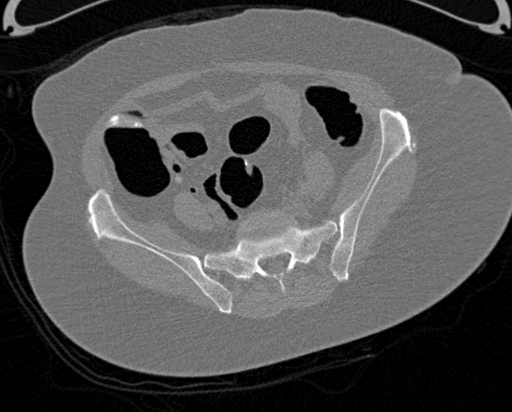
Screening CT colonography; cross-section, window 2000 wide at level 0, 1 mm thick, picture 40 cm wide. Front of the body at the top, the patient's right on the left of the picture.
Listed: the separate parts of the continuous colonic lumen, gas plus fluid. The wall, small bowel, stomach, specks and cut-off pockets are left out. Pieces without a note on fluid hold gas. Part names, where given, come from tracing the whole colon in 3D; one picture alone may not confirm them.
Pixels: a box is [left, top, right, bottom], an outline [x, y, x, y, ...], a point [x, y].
The fluid lies against the front wall of the bowel, so the patient is prone.
The slice lies about 3 cm below the top of the iliac crests. 4 separate pieces of colon lumen.
| Part | Side | Place | Width | Content |
| --- | --- | --- | --- | --- |
| cecum | on the patient's right | outline [113, 115, 141, 123, 148, 136, 155, 141, 169, 177, 168, 183, 158, 192, 140, 195, 128, 190, 121, 182, 105, 141, 104, 126] | 3.6 cm | 10% of it is fluid, tagged bright, near 300 HU, up to 12 mm deep, fluid at [104, 115, 144, 130] |
| sigmoid colon | near the midline | [220, 157, 261, 206] | 2.2 cm | gas |
| sigmoid colon | near the midline | [229, 117, 269, 153] | 2.5 cm | gas |
| junction of the sigmoid and descending colon | on the patient's left | outline [310, 87, 334, 88, 347, 93, 348, 101, 355, 106, 354, 113, 359, 114, 361, 119, 361, 130, 355, 143, 343, 145, 341, 144, 345, 139, 343, 135, 340, 134, 335, 138, 330, 136, 323, 117, 307, 99, 306, 92] | 2.5 cm | gas |
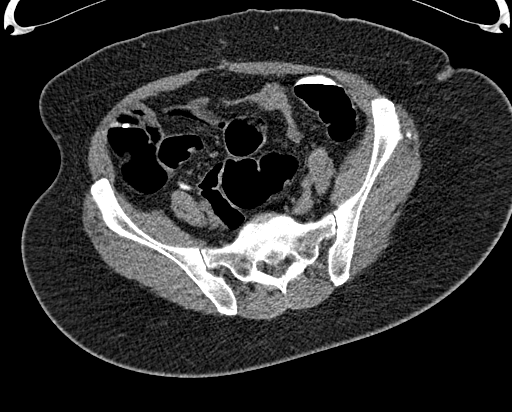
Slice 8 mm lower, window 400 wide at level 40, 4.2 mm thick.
The open lumen of the colon shows in 4 places.
| Part | Side | Place | Width | Content |
| --- | --- | --- | --- | --- |
| cecum | on the patient's right | outline [120, 124, 128, 124, 132, 130, 143, 133, 146, 139, 145, 145, 151, 148, 152, 159, 164, 175, 162, 183, 156, 188, 141, 189, 127, 178, 126, 168, 132, 163, 134, 152, 128, 147, 124, 147, 119, 152, 110, 138, 110, 131] | 2.4 cm | about 5% fluid, up to 5 mm deep, fluid at [115, 124, 131, 129] |
| sigmoid colon | near the midline | outline [270, 155, 291, 158, 295, 163, 292, 173, 278, 188, 257, 203, 249, 206, 238, 205, 228, 196, 223, 185, 228, 162, 239, 164, 243, 160, 252, 160, 254, 169, 261, 176, 262, 159] | 3.0 cm | gas |
| sigmoid colon | near the midline | [226, 124, 260, 154] | 2.2 cm | gas |
| sigmoid colon near the descending colon | on the patient's left | outline [317, 77, 336, 83, 349, 102, 353, 113, 352, 128, 344, 138, 334, 138, 330, 133, 333, 122, 325, 121, 320, 115, 321, 109, 311, 106, 296, 92, 300, 80] | 2.4 cm | about 15% fluid, tagged (550 HU), up to 8 mm deep, fluid at [298, 77, 338, 86] |
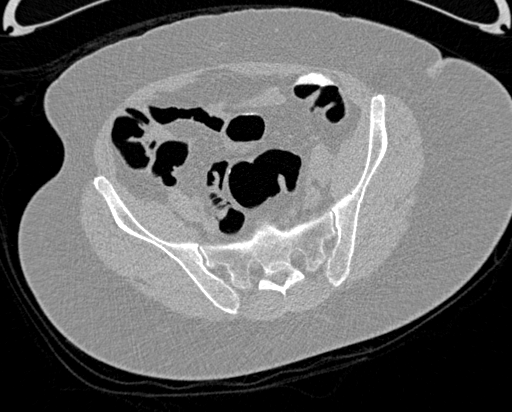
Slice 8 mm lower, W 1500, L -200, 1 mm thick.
The open lumen of the colon shows in 3 places.
| Part | Side | Place | Width | Content |
| --- | --- | --- | --- | --- |
| sigmoid colon | near the midline | [226, 116, 263, 140] | 2.0 cm | gas |
| sigmoid colon | near the midline | outline [270, 150, 286, 151, 299, 158, 300, 165, 294, 187, 289, 190, 285, 176, 279, 172, 276, 177, 278, 192, 268, 195, 251, 207, 244, 206, 231, 192, 231, 170, 240, 162, 253, 164, 260, 155] | 3.2 cm | gas |
| sigmoid colon near the descending colon | on the patient's left | outline [308, 74, 319, 74, 335, 83, 337, 92, 341, 98, 340, 102, 343, 105, 343, 115, 338, 120, 332, 121, 326, 114, 328, 110, 336, 105, 337, 103, 335, 101, 331, 100, 323, 106, 315, 105, 321, 94, 322, 85, 319, 85, 304, 97, 300, 97, 295, 93, 294, 89, 297, 86, 297, 80] | 1.4 cm | fluid fills about 30%, tagged (650 HU), up to 11 mm deep, fluid at [296, 74, 335, 87] |